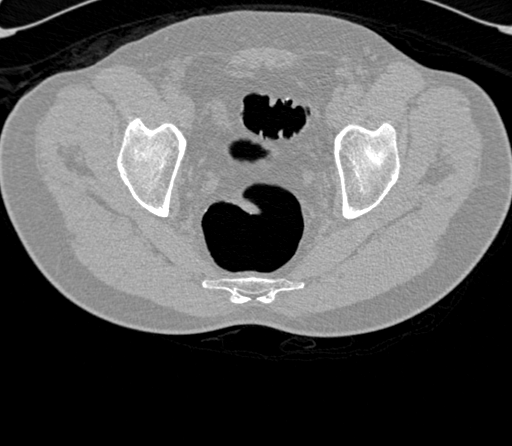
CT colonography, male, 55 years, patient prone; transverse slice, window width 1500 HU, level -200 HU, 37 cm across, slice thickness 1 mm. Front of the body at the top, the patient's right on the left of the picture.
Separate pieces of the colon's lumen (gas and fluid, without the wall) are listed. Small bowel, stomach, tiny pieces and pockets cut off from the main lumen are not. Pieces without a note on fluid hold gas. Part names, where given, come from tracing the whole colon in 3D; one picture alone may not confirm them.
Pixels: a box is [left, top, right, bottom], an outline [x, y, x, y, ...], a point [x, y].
Height: about 12 cm below the top of the iliac crests. Colon lumen: 3 pieces.
1. Rectum near the sigmoid colon, across the midline: [202, 185, 303, 271]; 4.2 cm wide.
2. Upper rectum or lowest sigmoid colon, near the midline: [231, 141, 265, 159]; 1.2 cm wide.
3. Sigmoid colon, near the midline: [243, 94, 304, 138]; 2.0 cm wide.